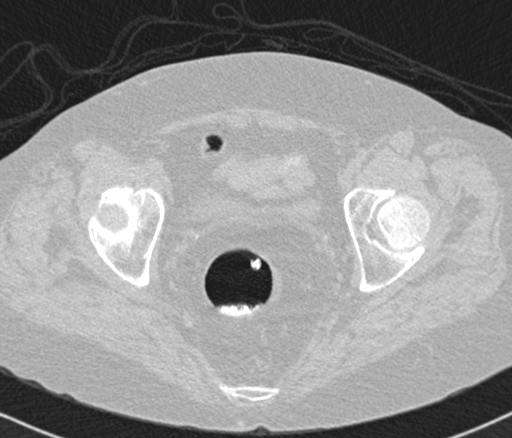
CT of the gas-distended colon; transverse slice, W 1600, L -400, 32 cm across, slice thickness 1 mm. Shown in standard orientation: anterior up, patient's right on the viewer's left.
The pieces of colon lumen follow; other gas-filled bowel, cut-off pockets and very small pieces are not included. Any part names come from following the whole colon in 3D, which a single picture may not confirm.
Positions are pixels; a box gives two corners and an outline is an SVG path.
Position: supine (lying on the back), as the fluid layers on the back side.
Level: about 12 cm below the iliac crests. Colon lumen: one piece.
1. Colon, near the midline: x1=205 y1=251 x2=271 y2=315; 3.2 cm wide; 15% of it is fluid, tagged (480 HU), up to 9 mm deep, fluid at x1=219 y1=302 x2=261 y2=315.